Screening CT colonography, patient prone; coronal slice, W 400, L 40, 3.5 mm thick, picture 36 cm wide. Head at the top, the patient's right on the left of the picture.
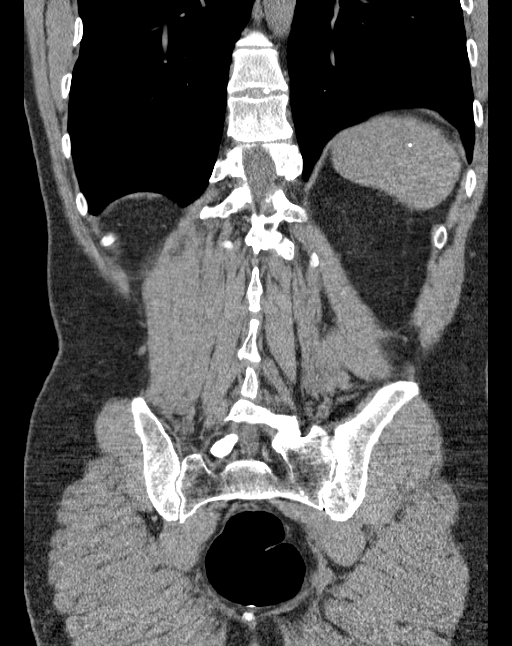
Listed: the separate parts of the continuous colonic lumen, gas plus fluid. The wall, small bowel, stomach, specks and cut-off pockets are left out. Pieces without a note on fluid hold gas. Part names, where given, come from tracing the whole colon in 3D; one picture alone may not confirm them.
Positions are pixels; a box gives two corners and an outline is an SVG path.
Colon lumen: one piece.
1. Rectum, near the midline: x1=207 y1=513 x2=302 y2=603; 4.1 cm wide.